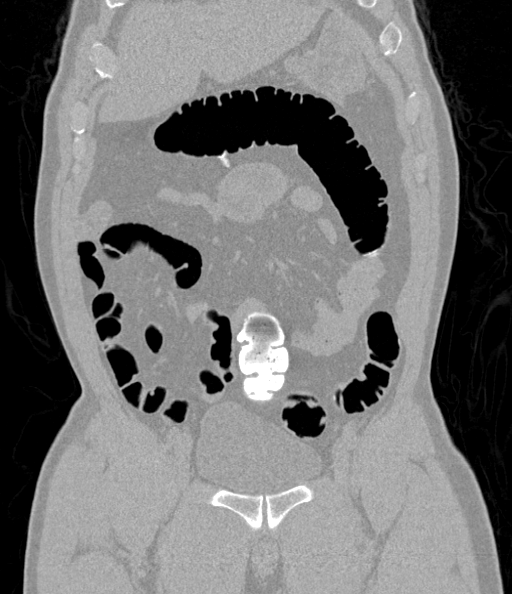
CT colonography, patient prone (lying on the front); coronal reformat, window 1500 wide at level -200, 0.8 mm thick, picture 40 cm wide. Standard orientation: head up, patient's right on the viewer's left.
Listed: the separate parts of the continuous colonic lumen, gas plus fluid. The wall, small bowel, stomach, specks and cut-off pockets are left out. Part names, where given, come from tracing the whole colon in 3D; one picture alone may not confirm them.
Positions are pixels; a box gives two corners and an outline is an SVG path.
The open lumen of the colon shows in 5 places.
Transverse colon, across the midline, at outline M262 87L274 88V95L279 89L290 92V100L298 94L300 104L305 94L326 100L334 110L327 118L339 116L352 130L344 142L364 147L370 161L364 169L374 167L386 186L376 204L386 205L387 216L376 254L356 248L362 239L351 240L350 227L296 142L253 139L216 155L164 151L155 143L157 128L174 113L181 115L183 104L190 108L202 98L205 105L213 96L220 107V97L230 99L233 91H250L257 101Z: 3.9 cm wide, a little fluid, tagged (310 HU), fluid at x1=365 y1=248 x2=378 y2=255. Sigmoid colon, near the midline, at x1=239 y1=311 x2=287 y2=400: 2.7 cm wide, filled with fluid, tagged bright, near 860 HU. Sigmoid colon, on the patient's left, at x1=283 y1=401 x2=324 y2=436: 2.2 cm wide, no fluid. Sigmoid colon, on the patient's left, at outline M368 364L387 372V383L385 386L377 385L381 393L378 389H375L374 394L377 399L368 406L363 399L361 398L359 400L363 410L347 412L344 406L343 392L355 379L360 382L367 379L364 371L365 366Z: 1.4 cm wide, filled with gas. Sigmoid colon, on the patient's left, at x1=367 y1=312 x2=398 y2=367: 2.2 cm wide, filled with gas.